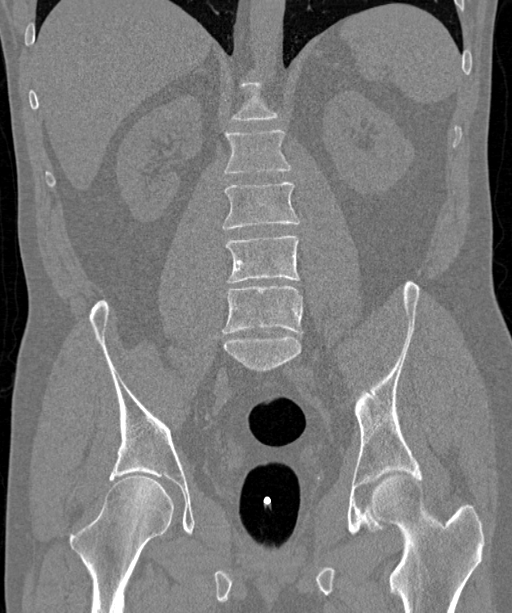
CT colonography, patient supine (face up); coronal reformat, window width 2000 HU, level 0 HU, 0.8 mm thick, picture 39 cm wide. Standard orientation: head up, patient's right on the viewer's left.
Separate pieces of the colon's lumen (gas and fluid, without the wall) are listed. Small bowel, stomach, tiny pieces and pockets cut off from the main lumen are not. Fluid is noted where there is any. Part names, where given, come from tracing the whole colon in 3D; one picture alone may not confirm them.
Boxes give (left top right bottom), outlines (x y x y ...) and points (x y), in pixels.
The open lumen of the colon shows in 2 places.
Rectum, near the midline, at (240 463 299 545): 4.4 cm wide, gas, with bright residue at its wall. Rectosigmoid region, near the midline, at (249 398 304 445): 3.3 cm wide.